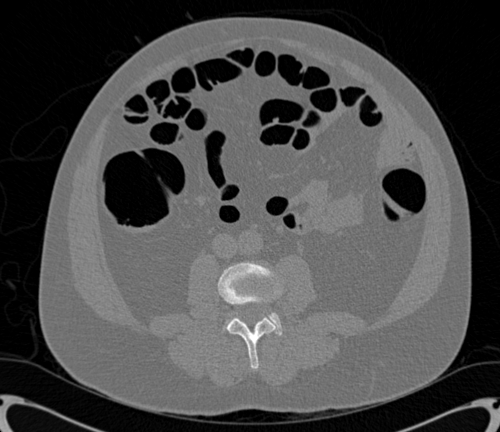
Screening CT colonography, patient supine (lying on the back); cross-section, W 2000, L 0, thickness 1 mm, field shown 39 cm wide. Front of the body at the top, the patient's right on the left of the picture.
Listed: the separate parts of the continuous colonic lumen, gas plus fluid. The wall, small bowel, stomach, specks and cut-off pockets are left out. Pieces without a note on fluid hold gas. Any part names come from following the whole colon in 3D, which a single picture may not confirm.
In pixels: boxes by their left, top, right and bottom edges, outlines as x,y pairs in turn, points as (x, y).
The slice lies about 2 cm above the iliac crests. Colon lumen: 3 pieces.
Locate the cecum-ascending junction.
On the patient's right, (l=104, t=149, r=183, b=226), 4.3 cm wide.
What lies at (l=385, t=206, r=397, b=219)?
Descending colon, 0.5 cm wide.
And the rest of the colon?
Descending colon, on the patient's left, (l=383, t=169, r=424, b=212), 2.7 cm wide.